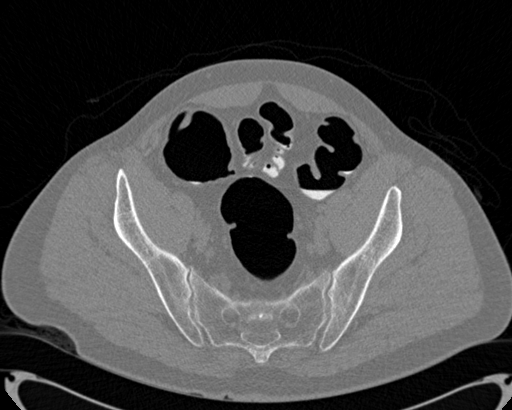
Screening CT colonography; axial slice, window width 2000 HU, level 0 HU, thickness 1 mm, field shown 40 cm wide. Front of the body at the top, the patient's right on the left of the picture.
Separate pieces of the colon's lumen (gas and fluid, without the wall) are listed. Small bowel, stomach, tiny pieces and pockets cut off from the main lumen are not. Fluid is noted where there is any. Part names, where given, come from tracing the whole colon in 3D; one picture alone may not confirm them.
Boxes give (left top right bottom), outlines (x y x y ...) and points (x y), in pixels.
The fluid lies against the back wall of the bowel, so the patient is supine.
The slice lies about 8 cm below the iliac crests. The open lumen of the colon shows in 3 places.
| Part | Side | Place | Width | Content |
| --- | --- | --- | --- | --- |
| cecum | on the patient's right | (164 111 233 181) | 4.4 cm | gas |
| sigmoid colon near the rectum | near the midline | (221 178 295 278) | 4.4 cm | gas |
| sigmoid colon | on the patient's left | outline (330 117 341 119 352 130 351 139 359 147 361 156 352 169 339 169 336 172 344 179 333 193 317 199 302 191 297 169 306 164 314 179 321 178 322 174 315 158 316 151 322 146 333 153 335 148 321 138 318 129 322 125 328 126 330 123 326 119) | 2.1 cm | 10% of it is fluid, tagged (760 HU), up to 9 mm deep, fluid at (302 188 334 199) |